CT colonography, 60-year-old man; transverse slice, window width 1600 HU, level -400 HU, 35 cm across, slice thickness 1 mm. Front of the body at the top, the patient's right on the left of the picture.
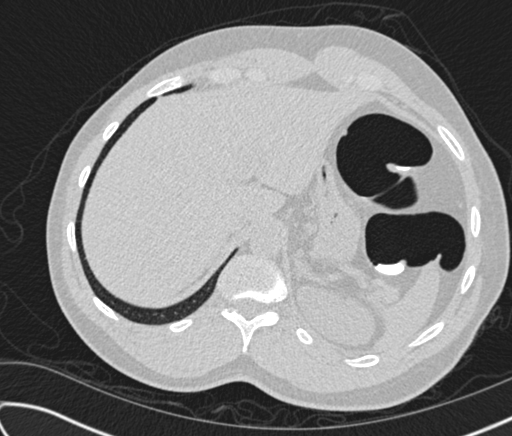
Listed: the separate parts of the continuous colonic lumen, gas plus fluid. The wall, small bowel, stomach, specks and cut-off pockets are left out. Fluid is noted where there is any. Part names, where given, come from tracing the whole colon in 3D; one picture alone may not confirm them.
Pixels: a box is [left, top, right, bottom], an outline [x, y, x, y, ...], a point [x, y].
Patient supine (lying on the back): fluid settles along the back wall.
Level: about 14 cm above the top of the iliac crests. Colon lumen: 2 pieces.
Left colic (splenic) flexure running into the transverse colon, on the patient's left, at [337, 114, 431, 207]: 3.6 cm wide, gas, with bright residue at its wall. Descending colon near the left colic (splenic) flexure, on the patient's left, at [366, 212, 464, 274]: 3.3 cm wide, fluid fills about 5%, tagged bright, near 1030 HU, up to 10 mm deep, fluid at [375, 260, 403, 274].
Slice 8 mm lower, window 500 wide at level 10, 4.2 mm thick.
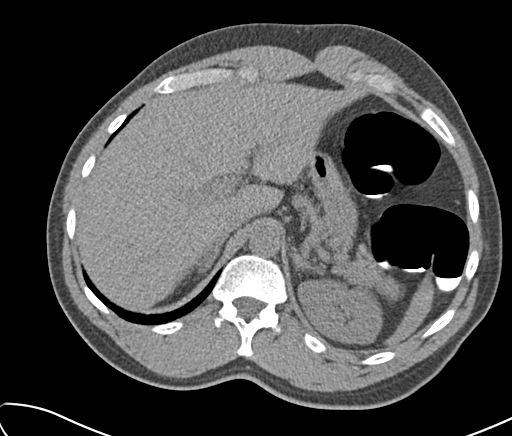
2 separate pieces of colon lumen.
Transverse colon near the left colic (splenic) flexure, on the patient's left, at [346, 113, 438, 193]: 3.2 cm wide, gas-filled; some tagged residue lies along the wall. Descending colon near the left colic (splenic) flexure, on the patient's left, at [374, 206, 467, 289]: 4.0 cm wide, about 5% fluid, contrast-tagged, about 1020 HU, up to 11 mm deep, fluid at [437, 274, 462, 289].
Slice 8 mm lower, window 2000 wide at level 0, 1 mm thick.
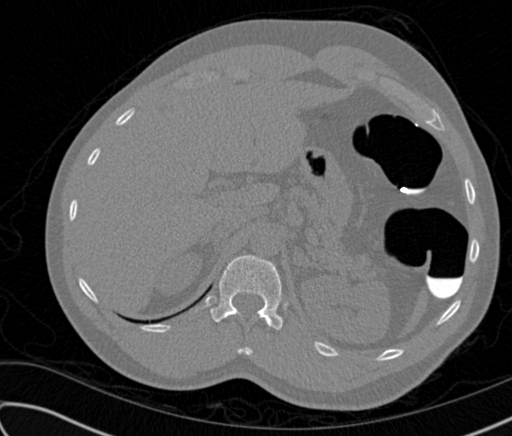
The open lumen of the colon shows in 2 places.
Transverse colon, on the patient's left, at outline [380, 115, 402, 117, 428, 133, 438, 144, 440, 161, 422, 191, 402, 192, 378, 162, 354, 146, 356, 129, 364, 127, 368, 137, 369, 122]: 4.0 cm wide, under 5% fluid, tagged bright, near 1030 HU, up to 5 mm deep, fluid at [400, 186, 423, 193]. Descending colon near the left colic (splenic) flexure, on the patient's left, at [385, 208, 467, 298]: 3.3 cm wide, fluid fills about 10%, tagged bright, near 1030 HU, up to 16 mm deep, fluid at [427, 275, 462, 298].